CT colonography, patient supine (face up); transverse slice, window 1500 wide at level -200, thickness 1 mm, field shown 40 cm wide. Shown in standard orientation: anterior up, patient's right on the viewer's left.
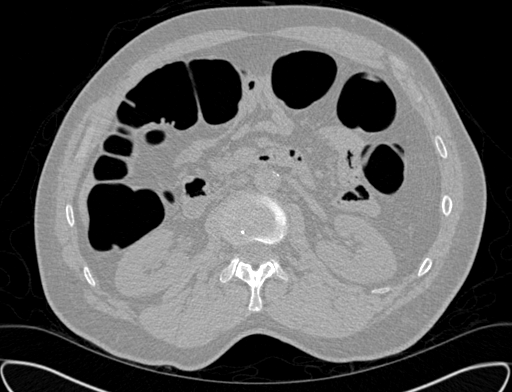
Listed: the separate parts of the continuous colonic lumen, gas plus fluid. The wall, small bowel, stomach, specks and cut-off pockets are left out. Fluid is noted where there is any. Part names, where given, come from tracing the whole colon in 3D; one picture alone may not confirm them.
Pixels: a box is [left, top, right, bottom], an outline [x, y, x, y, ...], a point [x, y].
The slice lies about 10 cm above the iliac crests. The open lumen of the colon shows in 9 places.
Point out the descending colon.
On the patient's left, [364, 145, 403, 193], 2.8 cm wide.
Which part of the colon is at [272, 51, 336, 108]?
Transverse colon, 4.1 cm wide.
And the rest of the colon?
Ascending colon near the right colic (hepatic) flexure, on the patient's right, [88, 184, 163, 250], 4.4 cm wide.
Ascending colon, on the patient's right, [94, 156, 126, 179], 1.8 cm wide.
Ascending colon, on the patient's right, [104, 136, 131, 155], 1.4 cm wide.
Transverse colon near the right colic (hepatic) flexure, on the patient's right, [117, 62, 196, 129], 3.9 cm wide.
Transverse colon running into the right colic (hepatic) flexure, on the patient's right, [147, 131, 163, 143], 0.9 cm wide.
Transverse colon, on the patient's right, [189, 60, 240, 123], 3.5 cm wide.
Transverse colon, on the patient's left, [337, 73, 395, 131], 3.7 cm wide.